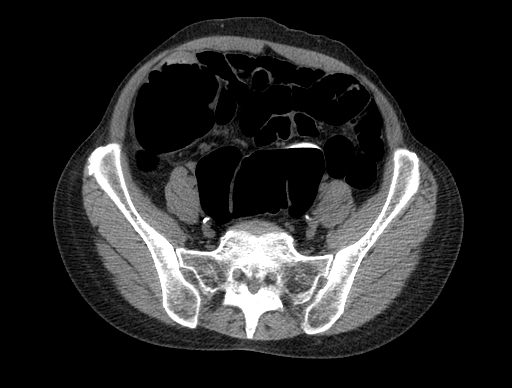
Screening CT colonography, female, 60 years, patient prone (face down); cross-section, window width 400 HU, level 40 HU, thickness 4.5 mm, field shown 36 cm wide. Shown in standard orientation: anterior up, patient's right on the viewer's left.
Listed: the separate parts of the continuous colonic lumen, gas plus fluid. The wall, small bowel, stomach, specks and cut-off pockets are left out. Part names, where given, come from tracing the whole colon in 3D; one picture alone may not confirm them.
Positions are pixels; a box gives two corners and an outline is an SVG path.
Height: about 4 cm below the iliac crests. 4 separate pieces of colon lumen.
Loop of colon, on the patient's right, at x1=136 y1=65 x2=216 y2=151: 4.8 cm wide, gas only. Loop of colon, on the patient's right, at outline M222 149H233L239 157L227 184V218L218 220L203 207L197 168L200 161Z: 2.4 cm wide, no fluid. Loop of colon, near the midline, at x1=217 y1=93 x2=234 y2=123: 1.2 cm wide, gas only. Loop of colon, near the midline, at x1=234 y1=143 x2=323 y2=214: 3.3 cm wide, a little fluid, contrast-tagged, about 300 HU, up to 5 mm deep, fluid at x1=289 y1=143 x2=316 y2=149.